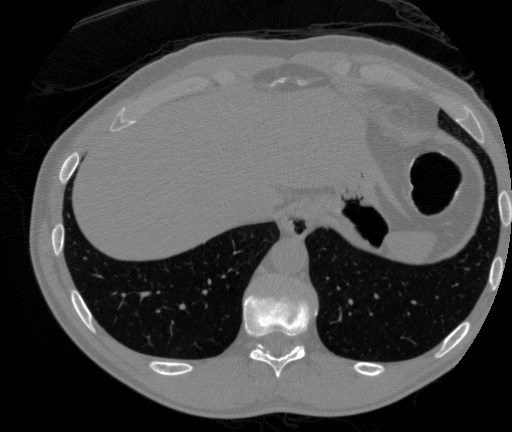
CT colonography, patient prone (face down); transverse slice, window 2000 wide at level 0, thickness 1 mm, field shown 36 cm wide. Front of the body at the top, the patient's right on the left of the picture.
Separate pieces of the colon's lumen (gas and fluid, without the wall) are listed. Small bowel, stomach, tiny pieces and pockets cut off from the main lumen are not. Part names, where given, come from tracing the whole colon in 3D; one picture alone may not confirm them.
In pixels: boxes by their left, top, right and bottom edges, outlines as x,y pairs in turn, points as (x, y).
The slice lies about 20 cm above the top of the iliac crests. Colon lumen: one piece.
1. Splenic flexure, on the patient's left: (l=411, t=153, r=460, b=214); 3.2 cm wide; gas, with bright residue at its wall.